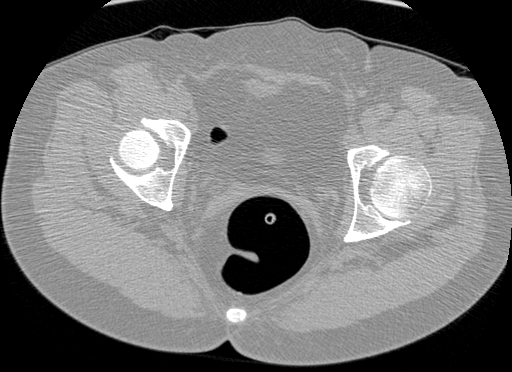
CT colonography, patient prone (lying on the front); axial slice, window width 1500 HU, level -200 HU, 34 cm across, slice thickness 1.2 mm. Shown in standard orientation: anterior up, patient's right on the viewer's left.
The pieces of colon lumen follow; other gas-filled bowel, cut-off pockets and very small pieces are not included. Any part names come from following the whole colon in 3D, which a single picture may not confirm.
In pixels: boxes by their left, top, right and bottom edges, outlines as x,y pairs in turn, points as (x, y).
The slice lies about 12 cm below the top of the iliac crests. The open lumen of the colon shows in one place.
1. Rectum, near the midline: (l=222, t=197, r=309, b=293); 3.9 cm wide; gas-filled, no fluid.
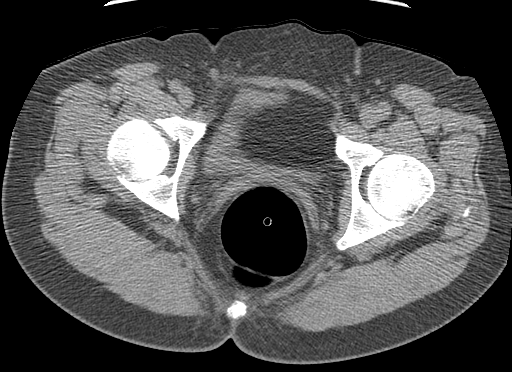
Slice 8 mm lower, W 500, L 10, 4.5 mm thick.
Colon lumen: one piece.
1. Rectum, near the midline: (l=222, t=189, r=304, b=274); 5.1 cm wide; gas only.
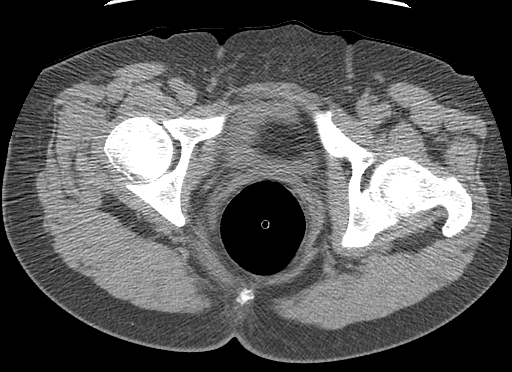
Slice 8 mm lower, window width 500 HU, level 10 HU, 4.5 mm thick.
The open lumen of the colon shows in one place.
1. Rectum, near the midline: (l=221, t=182, r=304, b=272); 5.3 cm wide; gas only.